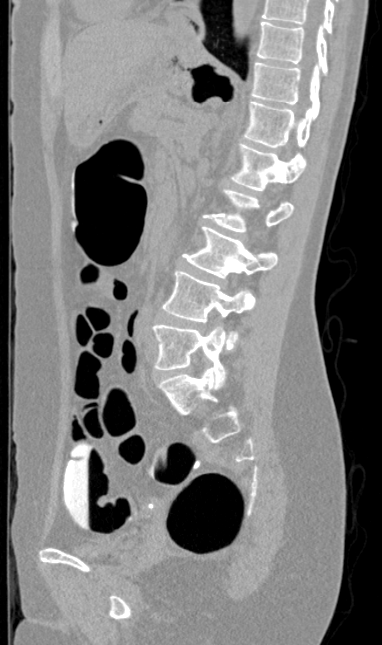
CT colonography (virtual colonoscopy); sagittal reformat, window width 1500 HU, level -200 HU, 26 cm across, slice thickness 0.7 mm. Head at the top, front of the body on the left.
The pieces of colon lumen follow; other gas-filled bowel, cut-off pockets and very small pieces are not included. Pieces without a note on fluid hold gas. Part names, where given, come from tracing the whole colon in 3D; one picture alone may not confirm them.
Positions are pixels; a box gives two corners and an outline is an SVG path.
The fluid lies against the front wall of the bowel, so the patient is prone (face down).
The plane lies 1 cm left of the midline. Colon lumen: 6 pieces.
Sigmoid colon at outline M75 446H89L99 457L101 472L106 476V492L98 496L95 504L100 508L108 503L115 507L118 499L127 501L129 514L120 526L110 532L82 528L66 505L65 472L68 461L73 458L71 451Z: 2.7 cm wide, fluid fills about 55%, tagged bright, near 540 HU, up to 19 mm deep, fluid at x1=64 y1=446 x2=91 y2=530. Transverse colon at x1=71 y1=140 x2=146 y2=265: 4.8 cm wide, almost all gas. Sigmoid colon at x1=103 y1=390 x2=134 y2=436: 2.0 cm wide. Sigmoid colon at x1=119 y1=435 x2=143 y2=463: 1.6 cm wide. Sigmoid colon at outline M174 444L184 445L193 455L194 460L185 477L174 484L161 481L157 478L145 477L140 471L143 467L152 465L155 472L160 469L163 471L167 467L168 450L169 447Z: 1.7 cm wide, almost all gas. Rectum at x1=167 y1=474 x2=243 y2=553: 4.7 cm wide.